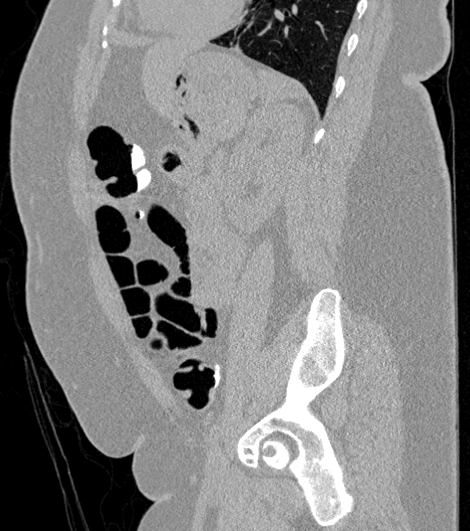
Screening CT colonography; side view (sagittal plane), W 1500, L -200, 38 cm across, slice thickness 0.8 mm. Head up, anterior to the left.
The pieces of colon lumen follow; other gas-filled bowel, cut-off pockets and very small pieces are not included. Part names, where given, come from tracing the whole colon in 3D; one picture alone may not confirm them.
Pixels: a box is [left, top, right, bottom], an outline [x, y, x, y, ...], a point [x, y].
Position: supine (face up), as the fluid layers on the posterior side.
The plane lies 6 cm left of the midline. 2 separate pieces of colon lumen.
1. Colon: outline [100, 126, 107, 126, 115, 131, 124, 144, 137, 144, 141, 147, 141, 167, 150, 174, 144, 186, 116, 197, 108, 191, 107, 186, 115, 184, 118, 177, 111, 175, 102, 179, 97, 175, 98, 160, 92, 157, 88, 145, 90, 133]; 2.8 cm wide; fluid fills about 20%, contrast-tagged, about 980 HU, up to 18 mm deep, fluid at [128, 144, 150, 188].
2. Colon: outline [187, 360, 197, 361, 198, 364, 196, 367, 200, 372, 205, 368, 208, 368, 213, 372, 213, 385, 207, 391, 207, 401, 200, 408, 189, 403, 189, 399, 193, 394, 191, 388, 180, 389, 174, 385, 174, 376, 176, 373, 188, 373, 194, 368, 192, 364, 180, 366]; 1.7 cm wide; gas, with bright residue at its wall.